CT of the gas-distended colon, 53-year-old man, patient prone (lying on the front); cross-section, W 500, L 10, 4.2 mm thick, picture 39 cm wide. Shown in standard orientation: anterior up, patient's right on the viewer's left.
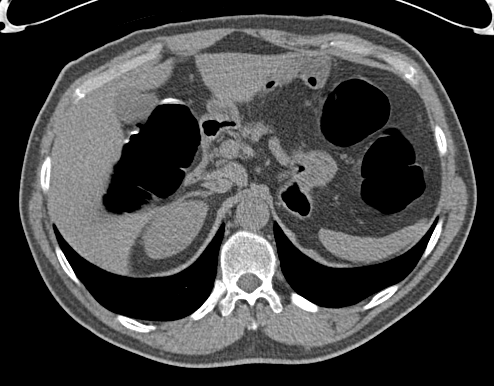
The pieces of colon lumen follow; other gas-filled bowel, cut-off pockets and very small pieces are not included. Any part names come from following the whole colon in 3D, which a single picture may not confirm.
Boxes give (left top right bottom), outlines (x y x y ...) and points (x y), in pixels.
The slice lies about 18 cm above the iliac crests. Colon lumen: 3 pieces.
1. Transverse colon running into the right colic (hepatic) flexure, on the patient's right: outline (166 99 181 100 197 126 198 142 190 159 185 166 176 166 182 172 180 181 165 196 131 183 147 196 133 194 142 201 127 210 110 206 106 196 116 190 114 183 126 145); 4.2 cm wide; a little fluid, about 180 HU, up to 5 mm deep, fluid at (162 99 183 105).
2. Transverse colon, on the patient's left: (322 80 388 145); 3.8 cm wide; no fluid.
3. Descending colon near the left colic (splenic) flexure, on the patient's left: (362 137 423 211); 3.6 cm wide; gas-filled, no fluid.